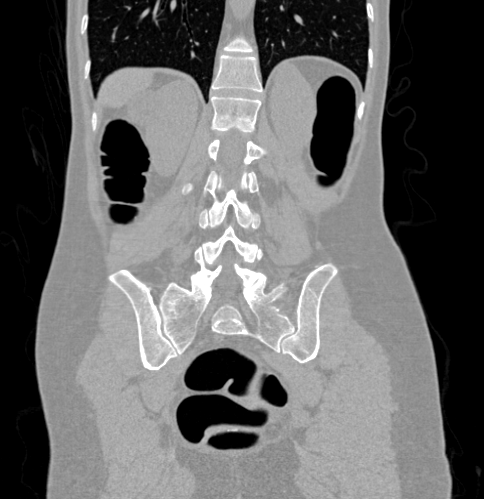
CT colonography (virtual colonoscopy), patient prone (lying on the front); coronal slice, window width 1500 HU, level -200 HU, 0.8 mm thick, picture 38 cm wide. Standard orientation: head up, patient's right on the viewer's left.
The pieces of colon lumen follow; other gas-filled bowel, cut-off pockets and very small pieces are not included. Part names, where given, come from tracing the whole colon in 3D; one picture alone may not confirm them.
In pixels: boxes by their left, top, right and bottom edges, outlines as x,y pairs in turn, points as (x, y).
7 separate pieces of colon lumen.
1. Hepatic flexure running into the ascending colon, on the patient's right: (l=101, t=120, r=149, b=202); 3.1 cm wide; gas-filled, no fluid.
2. Ascending colon, on the patient's right: (l=110, t=204, r=136, b=222); 1.4 cm wide; gas only.
3. Rectum near the sigmoid colon, near the midline: outline (211,394,227,398,249,411,263,412,265,420,256,425,212,423,203,430,198,442,189,441,184,437,178,424,178,407,189,397); 2.7 cm wide; filled with gas.
4. Sigmoid colon near the rectum, near the midline: (l=185, t=348, r=254, b=395); 2.9 cm wide; gas only.
5. Rectum, near the midline: (l=208, t=432, r=256, b=448); 1.4 cm wide; filled with gas.
6. Sigmoid colon, on the patient's left: (l=261, t=375, r=286, b=405); 1.6 cm wide; gas-filled, no fluid.
7. Descending colon running into the left colic (splenic) flexure, on the patient's left: (l=311, t=77, r=354, b=184); 3.1 cm wide; gas only.